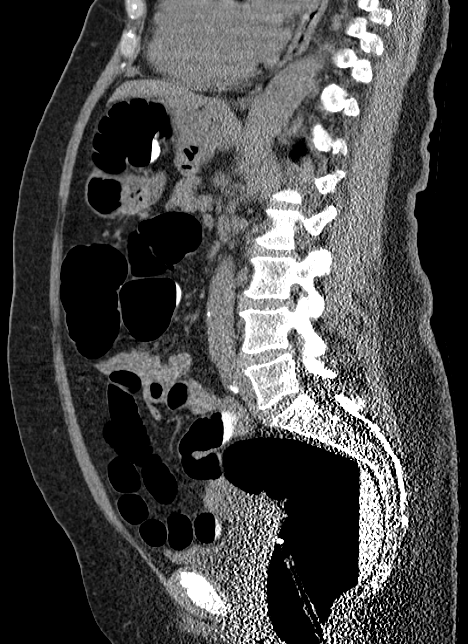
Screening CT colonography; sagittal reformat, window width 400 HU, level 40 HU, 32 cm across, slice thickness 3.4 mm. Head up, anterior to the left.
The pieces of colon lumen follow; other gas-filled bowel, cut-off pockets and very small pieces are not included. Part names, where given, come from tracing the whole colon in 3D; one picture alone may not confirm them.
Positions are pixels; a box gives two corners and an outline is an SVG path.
The fluid lies against the back wall of the bowel, so the patient is supine (lying on the back).
The plane lies 2 cm left of the midline. 6 separate pieces of colon lumen.
1. Loop of colon: x1=61 y1=246 x2=126 y2=356; 3.1 cm wide; gas-filled, no fluid.
2. Loop of colon: x1=95 y1=101 x2=166 y2=169; 3.1 cm wide; fluid fills about 5%, tagged (360 HU), up to 9 mm deep, fluid at x1=148 y1=139 x2=160 y2=162.
3. Loop of colon: x1=121 y1=280 x2=180 y2=339; 3.4 cm wide; 5% of it is fluid, tagged bright, near 330 HU, up to 4 mm deep, fluid at x1=175 y1=285 x2=180 y2=303.
4. Loop of colon: x1=131 y1=213 x2=200 y2=273; 2.9 cm wide; no fluid.
5. Loop of colon: outline M257 439H285L291 444L294 440L298 446H315L340 459H349L357 472L369 475L379 495L383 535L372 570L356 587V583L347 588L344 584L341 593L332 597L327 610L330 611L322 622L296 567L295 553H285L286 543L279 536L291 515L285 507L290 496L272 497L266 487L258 492L247 491L227 474L226 457L231 448Z; 6.3 cm wide; about 15% fluid, contrast-tagged, about 390 HU, up to 20 mm deep, fluid at x1=355 y1=472 x2=383 y2=584.
6. Rectum: outline M277 544L278 553L282 559L281 566L285 571L287 570L291 578L297 600L301 604V611L308 618L310 627L314 631L312 636L317 643L286 641L285 638L280 637L273 623L276 622L274 617L272 620L270 613L271 602L268 598L271 591L268 589L270 587L268 582L271 578L268 574L270 567H273L272 557Z; 2.0 cm wide; gas-filled; some tagged residue lies along the wall.